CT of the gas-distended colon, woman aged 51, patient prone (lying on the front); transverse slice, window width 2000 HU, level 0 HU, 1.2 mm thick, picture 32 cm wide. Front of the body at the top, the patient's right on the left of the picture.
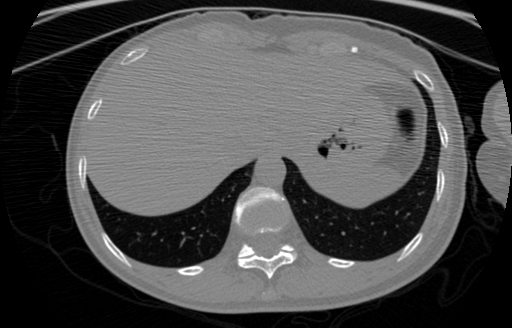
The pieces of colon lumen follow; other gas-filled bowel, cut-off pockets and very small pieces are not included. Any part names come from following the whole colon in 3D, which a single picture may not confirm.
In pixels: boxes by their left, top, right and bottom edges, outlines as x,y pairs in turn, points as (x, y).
Height: about 16 cm above the top of the iliac crests. Colon lumen: one piece.
| Part | Side | Place | Width | Content |
| --- | --- | --- | --- | --- |
| left colic (splenic) flexure | on the patient's left | (l=398, t=111, r=412, b=126) | 0.5 cm | gas-filled, no fluid |